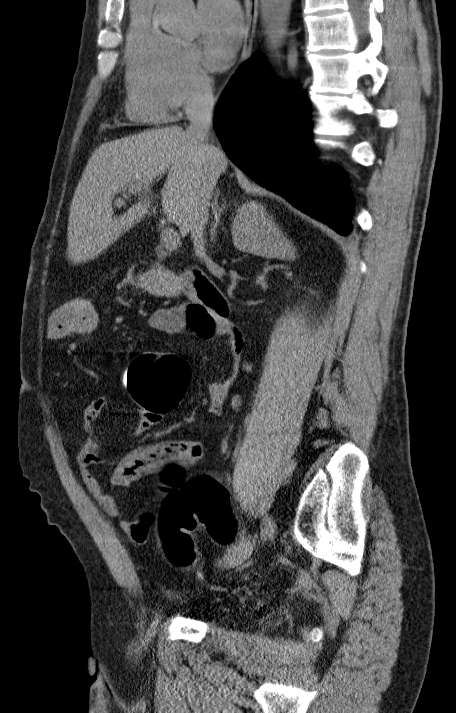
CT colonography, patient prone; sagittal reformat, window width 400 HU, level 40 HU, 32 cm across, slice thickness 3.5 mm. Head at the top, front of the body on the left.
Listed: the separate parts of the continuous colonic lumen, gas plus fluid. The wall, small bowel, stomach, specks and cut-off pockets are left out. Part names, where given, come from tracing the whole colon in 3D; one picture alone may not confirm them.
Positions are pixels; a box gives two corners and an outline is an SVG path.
The plane lies 3 cm right of the midline. 2 separate pieces of colon lumen.
Transverse colon at x1=128 y1=355 x2=189 y2=411: 2.8 cm wide, gas-filled; some tagged residue lies along the wall. Sigmoid colon at outline M205 478L227 493L226 501L234 530L227 540L221 541L193 510L190 514L194 522L191 529L180 524L177 527L180 533L188 536L191 554L185 561H176L169 555L162 535L164 507L168 500L183 492L188 485Z: 2.5 cm wide, filled with gas.